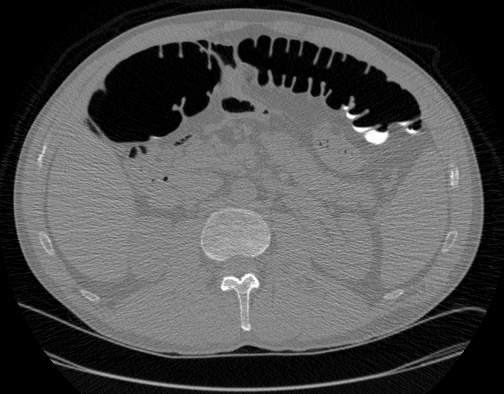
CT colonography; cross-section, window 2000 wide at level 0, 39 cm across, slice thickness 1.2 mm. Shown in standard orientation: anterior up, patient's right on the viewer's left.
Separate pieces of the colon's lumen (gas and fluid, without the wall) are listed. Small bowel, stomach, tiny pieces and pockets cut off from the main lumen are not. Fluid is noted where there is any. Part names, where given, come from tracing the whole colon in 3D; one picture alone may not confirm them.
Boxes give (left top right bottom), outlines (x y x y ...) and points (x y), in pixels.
Patient supine (face up): fluid settles along the back wall.
Height: about 7 cm above the top of the iliac crests. Colon lumen: 2 pieces.
| Part | Side | Place | Width | Content |
| --- | --- | --- | --- | --- |
| colonic loop | on the patient's right | (88 42 219 141) | 5.4 cm | gas |
| colonic loop | on the patient's left | outline (261 36 269 38 269 57 275 40 283 38 286 53 291 40 299 41 299 57 304 42 317 47 313 65 327 48 326 69 340 53 342 62 347 55 364 62 365 75 371 67 381 71 414 98 419 113 408 125 420 120 418 132 391 121 386 139 373 144 353 128 370 110 351 119 342 103 331 107 326 100 332 89 324 94 324 80 317 95 311 93 311 76 306 90 293 91 295 75 286 86 283 73 277 85 268 68 260 84 260 70 243 61 238 48 247 39 255 48) | 3.1 cm | fluid fills about 10%, tagged (1060 HU), up to 16 mm deep, fluid at (343 104 356 119), (398 119 418 134) and (353 125 387 144) |
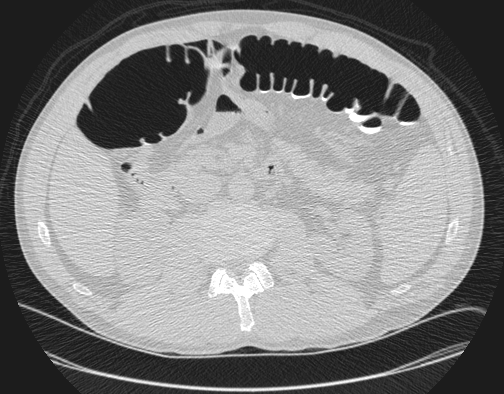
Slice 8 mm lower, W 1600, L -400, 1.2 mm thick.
Colon lumen: 3 pieces.
| Part | Side | Place | Width | Content |
| --- | --- | --- | --- | --- |
| colonic loop | on the patient's right | (77 45 207 148) | 6.1 cm | gas |
| colonic loop | on the patient's left | outline (248 36 258 41 266 36 272 46 279 40 308 44 334 59 357 60 386 77 384 103 394 85 404 89 403 97 391 114 367 114 363 125 380 121 379 129 368 133 342 108 328 107 334 92 324 96 327 83 314 96 311 77 308 92 296 94 296 78 286 91 284 76 277 90 270 71 269 88 261 89 256 72 255 88 246 90 240 83 247 69 234 53 241 55) | 3.9 cm | fluid fills about 5%, tagged bright, near 930 HU, fluid at (343 107 379 133) |
| colonic loop | on the patient's left | (398 95 419 125) | 1.4 cm | about 20% fluid, tagged bright, near 410 HU, up to 5 mm deep, fluid at (400 119 417 125) |
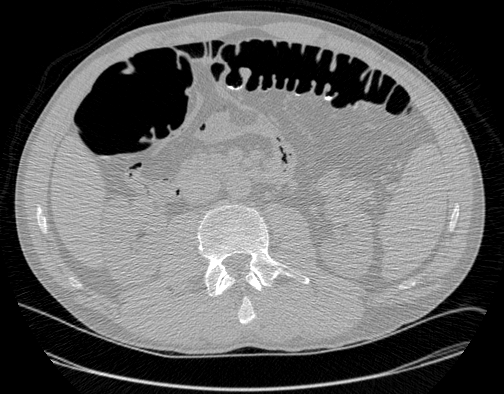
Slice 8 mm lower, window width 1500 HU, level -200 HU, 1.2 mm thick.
Colon lumen: 3 pieces.
| Part | Side | Place | Width | Content |
| --- | --- | --- | --- | --- |
| colonic loop | on the patient's right | (74 48 191 154) | 5.4 cm | gas |
| colonic loop | on the patient's left | outline (252 40 270 41 275 48 281 42 289 49 299 44 301 55 306 46 317 47 316 63 328 50 330 72 339 54 348 56 349 64 356 58 367 66 360 82 369 72 364 94 375 71 378 90 384 75 395 82 380 103 360 98 338 107 332 101 339 92 326 95 329 82 319 94 314 79 308 90 297 92 298 78 289 90 289 78 279 88 272 73 271 85 263 89 260 74 249 90 252 71 240 66 241 83 228 84 232 70 223 49 233 45 237 56 241 43) | 2.5 cm | gas, with bright residue at its wall |
| colonic loop | on the patient's left | outline (397 86 400 86 407 93 409 98 402 110 398 113 392 113 388 111 386 107 391 95) | 1.4 cm | gas |